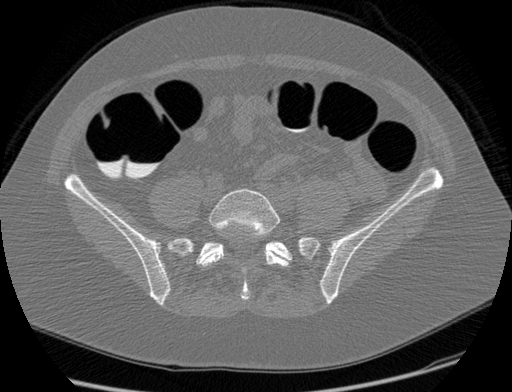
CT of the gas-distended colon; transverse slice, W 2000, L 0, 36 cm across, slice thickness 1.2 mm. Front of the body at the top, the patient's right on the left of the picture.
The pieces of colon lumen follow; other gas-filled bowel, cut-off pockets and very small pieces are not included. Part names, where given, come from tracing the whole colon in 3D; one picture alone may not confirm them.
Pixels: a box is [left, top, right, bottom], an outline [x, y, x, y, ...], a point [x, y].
The fluid lies against the posterior wall of the bowel, so the patient is supine.
Level: about 3 cm below the top of the iliac crests. The open lumen of the colon shows in 5 places.
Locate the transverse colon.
On the patient's left, [278, 81, 313, 127], 2.4 cm wide, gas, with bright residue at its wall; on the patient's left, [318, 82, 376, 139], 3.4 cm wide, filled with gas.
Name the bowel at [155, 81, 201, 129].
Cecum, 2.5 cm wide, gas only.
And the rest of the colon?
Cecum-ascending junction, on the patient's right, [87, 93, 179, 178], 4.4 cm wide, 15% of it is fluid, tagged bright, near 700 HU, up to 15 mm deep, fluid at [98, 157, 159, 178].
Sigmoid-descending junction, on the patient's left, [368, 122, 415, 171], 3.1 cm wide, gas-filled, no fluid.